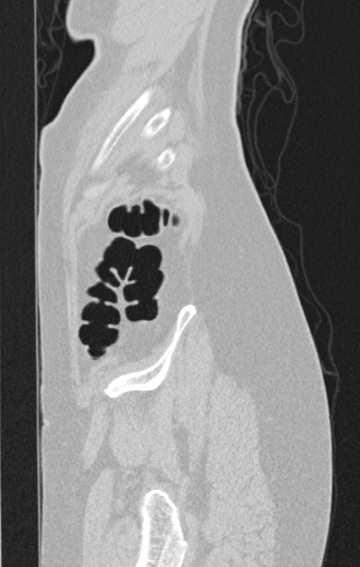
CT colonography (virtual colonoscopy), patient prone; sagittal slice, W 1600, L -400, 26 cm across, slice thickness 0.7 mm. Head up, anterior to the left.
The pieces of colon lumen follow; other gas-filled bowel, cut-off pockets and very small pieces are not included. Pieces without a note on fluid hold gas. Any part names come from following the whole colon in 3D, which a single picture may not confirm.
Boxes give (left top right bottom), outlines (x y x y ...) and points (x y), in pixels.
The plane lies 12 cm left of the midline. 3 separate pieces of colon lumen.
1. Sigmoid colon: outline (99 282 102 282 114 293 116 301 104 300 103 304 117 310 119 320 117 323 109 322 105 326 117 331 115 340 103 347 103 352 99 356 93 356 89 352 89 344 81 340 79 331 83 324 90 322 82 318 85 307 89 303 100 301 98 297 92 296 88 291); 1.8 cm wide.
2. Sigmoid colon near the descending colon: outline (119 237 130 240 136 249 154 246 159 250 157 268 162 278 151 298 156 302 156 314 151 319 131 320 127 317 126 308 136 306 139 302 138 299 127 300 124 295 124 288 136 283 135 279 129 279 132 265 126 268 122 278 115 267 108 268 118 281 117 286 103 280 98 274 97 268 104 260 105 251); 2.0 cm wide.
3. Descending colon near the left colic (splenic) flexure: (108 200 159 236); 1.6 cm wide.